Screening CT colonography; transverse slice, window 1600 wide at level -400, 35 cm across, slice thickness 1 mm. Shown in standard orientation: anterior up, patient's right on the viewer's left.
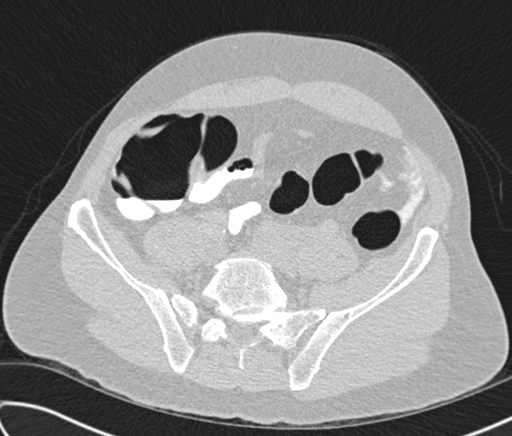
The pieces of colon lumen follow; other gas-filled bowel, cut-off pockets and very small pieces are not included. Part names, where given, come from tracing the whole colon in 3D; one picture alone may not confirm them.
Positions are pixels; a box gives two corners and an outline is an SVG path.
Patient supine (lying on the back): fluid settles along the posterior wall.
Level: about 4 cm below the iliac crests. Colon lumen: 6 pieces.
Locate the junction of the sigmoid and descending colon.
On the patient's left, x1=352 y1=211 x2=399 y2=248, 2.4 cm wide, filled with gas.
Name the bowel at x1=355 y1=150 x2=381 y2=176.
Sigmoid colon, 1.1 cm wide, gas only.
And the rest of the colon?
Ascending colon near the cecum, on the patient's right, outline M173 114L181 118L202 114L200 143L186 170L185 199L170 210L156 208L145 218L127 217L119 207L122 195L112 183L121 186L129 198L137 197L125 173L118 174L116 166L123 148L133 136L145 139L158 134L168 121L144 126L159 116Z, 4.1 cm wide, 15% of it is fluid, tagged bright, near 920 HU, up to 16 mm deep, fluid at x1=119 y1=196 x2=185 y2=219.
Cecum-ascending junction, on the patient's right, x1=201 y1=116 x2=236 y2=170, 2.1 cm wide, gas only.
Sigmoid colon, near the midline, x1=270 y1=171 x2=308 y2=213, 1.9 cm wide, no fluid.
Sigmoid colon, on the patient's left, x1=313 y1=153 x2=359 y2=204, 2.6 cm wide, filled with gas.